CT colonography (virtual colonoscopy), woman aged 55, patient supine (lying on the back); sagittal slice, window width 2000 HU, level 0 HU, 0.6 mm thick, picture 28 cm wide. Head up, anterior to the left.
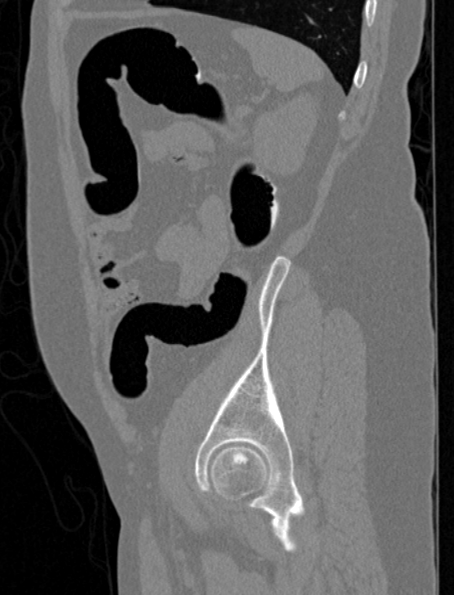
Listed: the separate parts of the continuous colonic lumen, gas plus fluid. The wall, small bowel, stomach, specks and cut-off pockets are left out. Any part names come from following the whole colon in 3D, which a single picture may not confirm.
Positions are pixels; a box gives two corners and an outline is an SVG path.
The plane lies 8 cm left of the midline. Colon lumen: 3 pieces.
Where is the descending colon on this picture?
Stretch from the descending colon to the transverse colon, outline M145 28L172 35L174 46L187 51L196 67V83L211 85L219 97L222 115L214 119L194 112H177L163 103H150L128 82V67L121 63L118 78L106 76L104 80L114 92L118 117L134 148L137 189L126 207L117 212L98 213L87 199L86 187L108 179L94 170L80 126L79 70L102 39Z, 3.6 cm wide, gas, with bright residue at its wall; x1=231 y1=167 x2=272 y2=245, 2.4 cm wide, gas, with bright residue at its wall.
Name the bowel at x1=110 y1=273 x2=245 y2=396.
Sigmoid colon near the descending colon, 2.3 cm wide, gas-filled, no fluid.